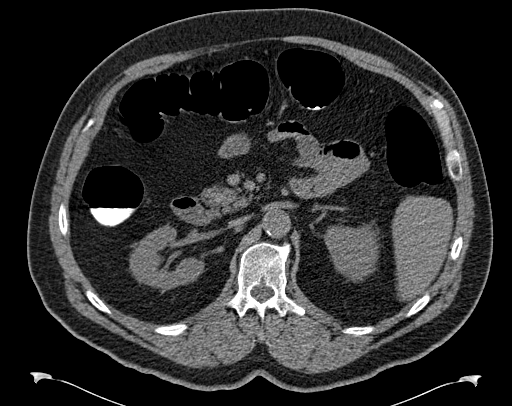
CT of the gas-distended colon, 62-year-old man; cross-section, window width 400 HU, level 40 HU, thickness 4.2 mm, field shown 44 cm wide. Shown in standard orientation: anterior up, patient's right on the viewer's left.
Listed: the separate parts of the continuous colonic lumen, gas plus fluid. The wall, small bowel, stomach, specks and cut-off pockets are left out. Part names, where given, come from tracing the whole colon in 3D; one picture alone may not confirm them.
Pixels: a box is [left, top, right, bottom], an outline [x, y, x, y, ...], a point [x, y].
Position: supine (lying on the back), as the fluid layers on the posterior side.
The slice lies about 12 cm above the top of the iliac crests. 4 separate pieces of colon lumen.
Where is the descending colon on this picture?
On the patient's left, [387, 109, 440, 185], 4.2 cm wide, gas only.
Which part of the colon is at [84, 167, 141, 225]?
Ascending colon, 4.3 cm wide, about 25% fluid, tagged bright, near 430 HU, up to 17 mm deep, fluid at [91, 206, 133, 225].
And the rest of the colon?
Transverse colon near the right colic (hepatic) flexure, on the patient's right, outline [245, 61, 264, 70, 267, 93, 261, 108, 253, 111, 253, 106, 246, 107, 247, 115, 242, 118, 229, 119, 221, 110, 187, 106, 179, 106, 175, 112, 158, 110, 159, 131, 152, 138, 141, 139, 121, 110, 134, 85, 147, 80, 156, 85, 157, 79, 164, 76, 184, 78, 186, 95, 192, 99, 193, 77, 208, 73, 212, 86, 216, 75, 221, 94, 222, 71], 3.8 cm wide, no fluid.
Transverse colon, on the patient's left, [279, 49, 340, 106], 3.9 cm wide, filled with gas.